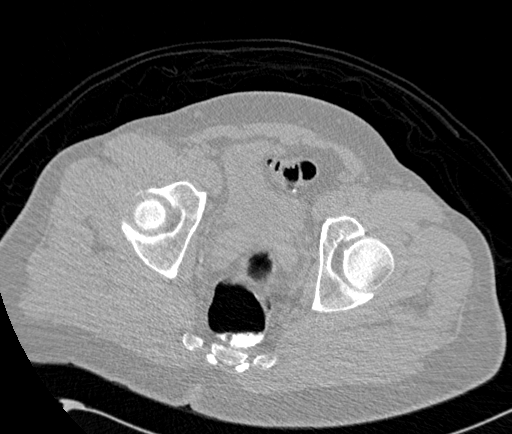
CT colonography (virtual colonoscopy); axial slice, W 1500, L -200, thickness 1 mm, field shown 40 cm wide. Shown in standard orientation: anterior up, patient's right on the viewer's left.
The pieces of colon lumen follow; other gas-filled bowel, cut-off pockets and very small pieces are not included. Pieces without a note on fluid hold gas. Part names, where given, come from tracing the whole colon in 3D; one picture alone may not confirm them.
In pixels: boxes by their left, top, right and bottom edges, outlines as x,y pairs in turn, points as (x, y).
Position: supine, as the fluid layers on the back side.
The slice lies about 13 cm below the iliac crests. 4 separate pieces of colon lumen.
1. Rectum, near the midline: (l=208, t=284, r=264, b=347); 4.2 cm wide; fluid fills about 20%, tagged bright, near 820 HU, up to 13 mm deep, fluid at (l=214, t=331, r=262, b=347).
2. Rectum, near the midline: (l=252, t=256, r=268, b=269); 0.7 cm wide.
3. Sigmoid colon, near the midline: (l=284, t=165, r=297, b=180); 0.9 cm wide.
4. Sigmoid colon, on the patient's left: (l=301, t=162, r=315, b=178); 1.0 cm wide.